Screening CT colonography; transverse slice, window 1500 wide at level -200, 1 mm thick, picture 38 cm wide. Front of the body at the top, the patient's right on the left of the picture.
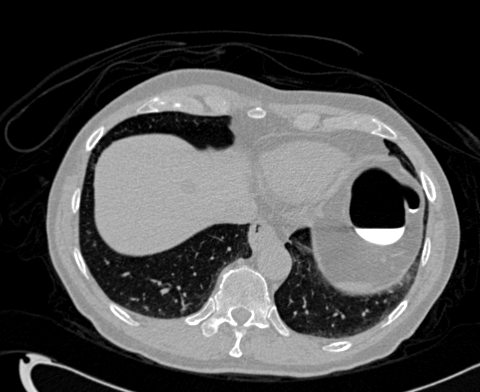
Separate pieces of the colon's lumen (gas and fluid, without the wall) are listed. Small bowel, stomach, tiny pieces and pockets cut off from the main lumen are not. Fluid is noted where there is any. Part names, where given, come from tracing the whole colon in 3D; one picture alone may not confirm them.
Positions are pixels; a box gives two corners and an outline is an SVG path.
Patient supine (lying on the back): fluid settles along the posterior wall.
Height: about 18 cm above the top of the iliac crests. One piece of colon lumen.
Colonic loop, on the patient's left, at x1=350 y1=169 x2=418 y2=244: 4.2 cm wide, fluid fills about 15%, contrast-tagged, about 1100 HU, up to 15 mm deep, fluid at x1=356 y1=226 x2=403 y2=244.